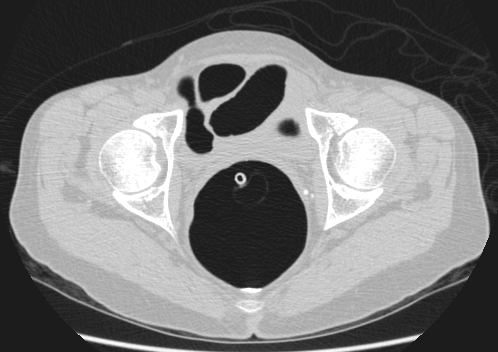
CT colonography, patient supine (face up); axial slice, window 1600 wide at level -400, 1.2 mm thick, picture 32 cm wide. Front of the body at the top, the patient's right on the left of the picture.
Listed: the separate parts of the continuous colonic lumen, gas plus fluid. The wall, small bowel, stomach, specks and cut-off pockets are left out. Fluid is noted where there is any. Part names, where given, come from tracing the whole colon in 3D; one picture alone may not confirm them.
Positions are pixels; a box gives two corners and an outline is an SVG path.
Level: about 13 cm below the top of the iliac crests. The open lumen of the colon shows in one place.
Rectum, across the midline, at x1=189 y1=161 x2=306 y2=291: 7.3 cm wide, a little fluid, tagged bright, near 790 HU, up to 3 mm deep, fluid at x1=239 y1=287 x2=261 y2=291.